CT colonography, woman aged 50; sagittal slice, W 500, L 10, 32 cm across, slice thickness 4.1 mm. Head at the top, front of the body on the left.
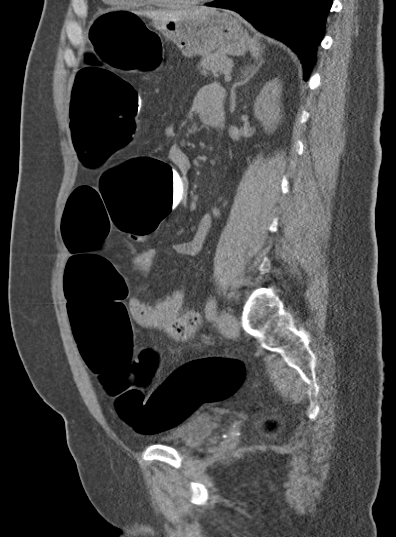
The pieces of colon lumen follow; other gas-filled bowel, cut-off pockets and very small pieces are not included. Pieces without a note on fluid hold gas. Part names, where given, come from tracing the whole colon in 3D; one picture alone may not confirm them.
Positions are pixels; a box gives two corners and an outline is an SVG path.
Patient supine: fluid settles along the back wall.
The plane lies 4 cm left of the midline. 7 separate pieces of colon lumen.
| Part | Place | Width | Content |
| --- | --- | --- | --- |
| sigmoid colon | x1=62 y1=186 x2=108 y2=250 | 3.6 cm | gas |
| sigmoid colon | x1=64 y1=255 x2=131 y2=393 | 4.5 cm | gas |
| transverse colon | x1=70 y1=68 x2=140 y2=165 | 4.3 cm | almost all gas |
| left colic (splenic) flexure | x1=90 y1=12 x2=160 y2=68 | 4.2 cm | gas |
| transverse colon | x1=100 y1=158 x2=181 y2=234 | 5.4 cm | 5% of it is fluid, tagged bright, near 710 HU, up to 8 mm deep, fluid at x1=172 y1=172 x2=181 y2=206 |
| sigmoid colon near the rectum | outline M208 359L242 366L240 383L226 397L203 401L174 425L152 433L137 430L120 414L117 401L122 395L138 393L143 407L178 369Z | 3.4 cm | gas |
| sigmoid colon | x1=135 y1=352 x2=155 y2=375 | 1.2 cm | gas |